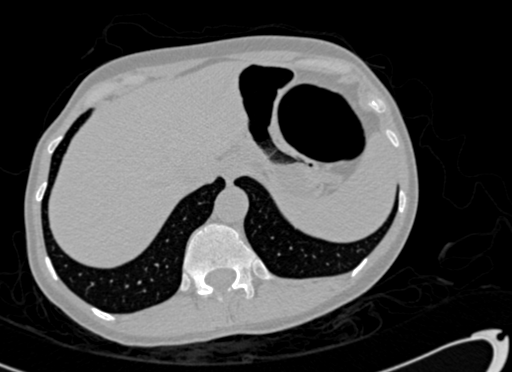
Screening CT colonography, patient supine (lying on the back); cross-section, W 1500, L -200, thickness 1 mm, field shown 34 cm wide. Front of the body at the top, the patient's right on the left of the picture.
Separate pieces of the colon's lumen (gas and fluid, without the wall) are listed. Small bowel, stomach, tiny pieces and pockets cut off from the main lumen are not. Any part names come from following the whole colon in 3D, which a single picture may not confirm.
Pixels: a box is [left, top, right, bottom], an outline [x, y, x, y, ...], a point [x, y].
The slice lies about 13 cm above the iliac crests. One piece of colon lumen.
1. Left colic (splenic) flexure, on the patient's left: [278, 84, 364, 161]; 4.4 cm wide; no fluid.